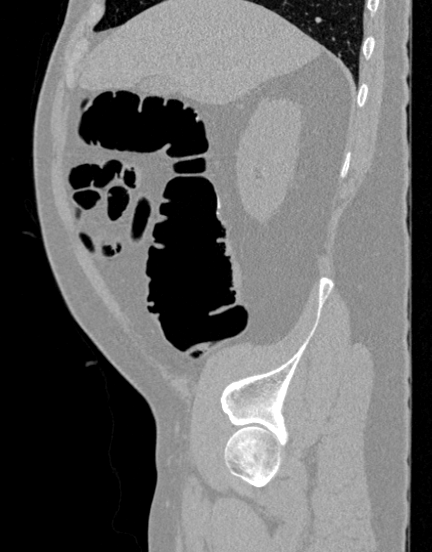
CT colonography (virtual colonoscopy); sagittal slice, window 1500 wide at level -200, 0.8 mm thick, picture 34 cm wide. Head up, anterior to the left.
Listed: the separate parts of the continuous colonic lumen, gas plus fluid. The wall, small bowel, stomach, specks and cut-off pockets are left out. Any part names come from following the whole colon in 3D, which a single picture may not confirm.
Boxes give (left top right bottom), outlines (x y x y ...) and points (x y), in pixels.
The fluid lies against the posterior wall of the bowel, so the patient is supine.
The plane lies 8 cm right of the midline. Colon lumen: 3 pieces.
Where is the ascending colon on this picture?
Stretch from the ascending colon to the cecum, (146 177 246 350), 6.1 cm wide, a little fluid, not tagged, about 30 HU, up to 9 mm deep, fluid at (216 198 220 214) and (230 262 241 283); (174 158 204 172), 1.1 cm wide, gas only.
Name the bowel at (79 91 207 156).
Transverse colon running into the right colic (hepatic) flexure, 3.8 cm wide, gas-filled, no fluid.